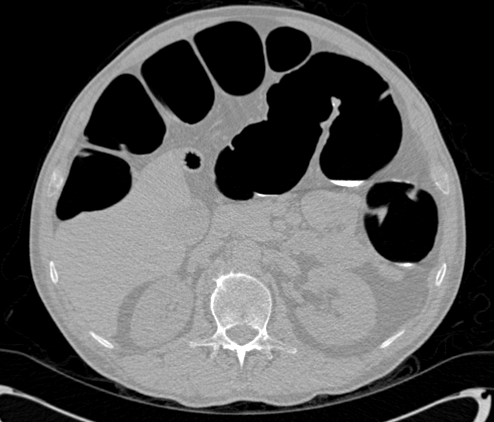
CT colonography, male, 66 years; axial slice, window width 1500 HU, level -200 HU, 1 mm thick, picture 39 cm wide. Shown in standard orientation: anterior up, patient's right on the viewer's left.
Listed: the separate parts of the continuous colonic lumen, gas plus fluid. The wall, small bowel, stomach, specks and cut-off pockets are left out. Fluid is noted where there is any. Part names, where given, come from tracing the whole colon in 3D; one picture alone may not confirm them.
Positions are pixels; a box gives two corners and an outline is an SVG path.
The fluid lies against the back wall of the bowel, so the patient is supine.
Level: about 10 cm above the iliac crests. The open lumen of the colon shows in 6 places.
| Part | Side | Place | Width | Content |
| --- | --- | --- | --- | --- |
| colon | on the patient's right | x1=56 y1=149 x2=130 y2=219 | 4.2 cm | gas |
| colon | on the patient's right | x1=84 y1=74 x2=165 y2=153 | 4.6 cm | gas |
| colon | on the patient's right | outline M182 40L191 47L213 90L210 108L201 119L192 123L182 120L155 96L141 69L144 62L159 50Z | 4.4 cm | gas |
| colon | near the midline | x1=194 y1=22 x2=264 y2=94 | 4.6 cm | gas |
| colon | on the patient's left | outline M321 52L359 61L387 84L378 100L390 95L400 118L401 136L394 155L360 184L332 182L320 165L330 127L340 114L341 99L331 95V111L318 123L321 132L314 150L293 186L281 193L254 190L246 199L225 195L216 182L215 167L220 153L226 147L235 149L232 140L244 128L268 120L270 87Z | 5.7 cm | a little fluid, tagged (1050 HU), up to 5 mm deep, fluid at x1=331 y1=179 x2=362 y2=185 |
| colon | on the patient's left | x1=365 y1=182 x2=437 y2=266 | 4.2 cm | under 5% fluid, tagged bright, near 300 HU, up to 5 mm deep, fluid at x1=397 y1=261 x2=415 y2=266 |
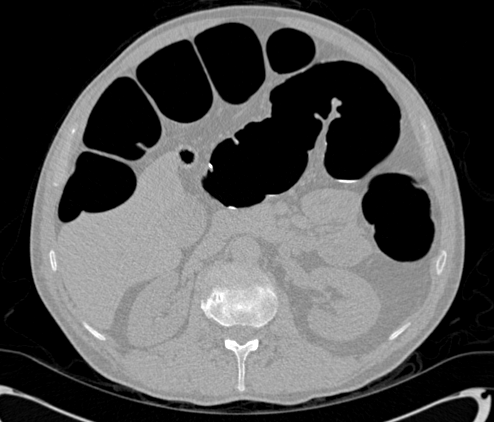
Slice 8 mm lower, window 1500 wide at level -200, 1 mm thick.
Colon lumen: 6 pieces.
| Part | Side | Place | Width | Content |
| --- | --- | --- | --- | --- |
| colon | on the patient's right | outline M83 152L123 163L133 172L135 186L132 193L114 207L101 211L82 209L74 218L63 221L59 217V204L64 188L76 169L77 159Z | 4.2 cm | gas |
| colon | on the patient's right | x1=83 y1=77 x2=160 y2=159 | 4.6 cm | gas |
| colon | on the patient's right | x1=137 y1=40 x2=212 y2=122 | 4.6 cm | gas |
| colon | near the midline | x1=195 y1=23 x2=264 y2=103 | 4.6 cm | gas |
| colon | on the patient's left | outline M338 61L358 64L370 71L398 106L399 130L392 149L354 182H340L332 176L324 163L326 135L331 122L341 117L337 107L342 104L333 96L325 118L313 113L321 128L313 147L306 150L303 171L290 187L266 193L259 202L247 206L225 205L211 195L203 180L208 171L214 170L210 160L218 144L230 138L238 145L237 132L249 123L270 118V94L274 88L316 64Z | 5.4 cm | gas, with bright residue at its wall |
| colon | on the patient's left | x1=362 y1=173 x2=433 y2=260 | 4.5 cm | gas |
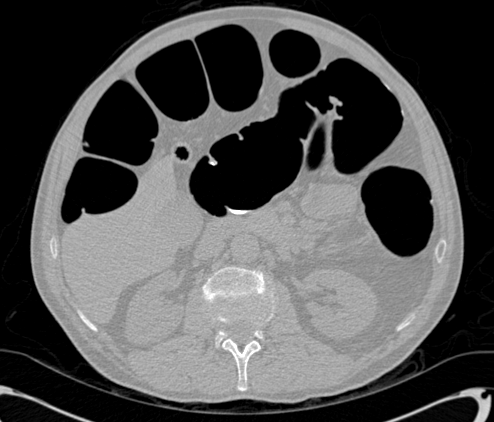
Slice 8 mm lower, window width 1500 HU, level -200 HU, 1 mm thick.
The open lumen of the colon shows in 6 places.
| Part | Side | Place | Width | Content |
| --- | --- | --- | --- | --- |
| colon | on the patient's right | x1=61 y1=157 x2=136 y2=222 | 4.1 cm | gas |
| colon | on the patient's right | x1=83 y1=80 x2=157 y2=164 | 5.0 cm | gas |
| colon | on the patient's right | x1=136 y1=40 x2=208 y2=120 | 4.7 cm | gas |
| colon | on the patient's left | outline M338 59L359 64L396 99L402 120L389 144L357 171H340L332 146L334 121L343 119L337 106L341 107L343 102L329 94L332 107L322 113L305 100L314 119L305 138H298L302 155L293 180L255 208L238 209L224 204L225 213L216 215L202 207L191 192L190 179L204 156L209 165L218 164L211 147L232 134L242 141L240 131L244 127L276 116L284 91L315 77Z | 5.1 cm | gas-filled; some tagged residue lies along the wall |
| colon | near the midline | x1=195 y1=25 x2=262 y2=110 | 4.4 cm | gas |
| colon | on the patient's left | x1=361 y1=166 x2=432 y2=255 | 5.0 cm | gas |